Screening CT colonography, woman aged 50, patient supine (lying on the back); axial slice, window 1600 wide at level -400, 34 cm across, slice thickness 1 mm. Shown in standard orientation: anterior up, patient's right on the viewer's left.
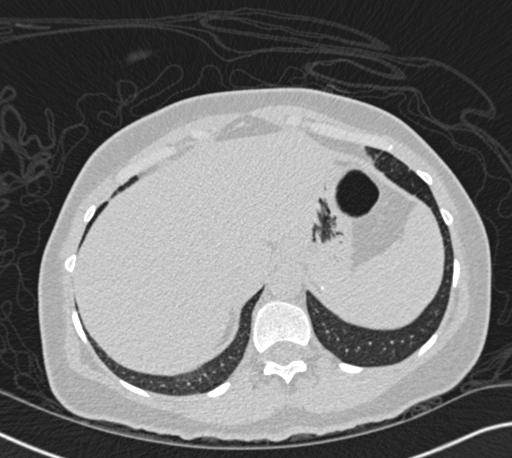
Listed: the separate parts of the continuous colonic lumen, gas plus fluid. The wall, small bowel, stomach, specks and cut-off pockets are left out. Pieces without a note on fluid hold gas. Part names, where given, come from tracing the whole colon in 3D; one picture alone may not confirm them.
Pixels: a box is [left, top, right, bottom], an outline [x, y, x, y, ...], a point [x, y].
Height: about 16 cm above the top of the iliac crests. Colon lumen: one piece.
1. Splenic flexure, on the patient's left: [337, 171, 378, 215]; 2.5 cm wide.